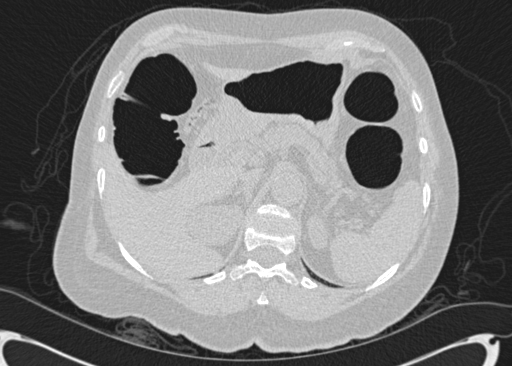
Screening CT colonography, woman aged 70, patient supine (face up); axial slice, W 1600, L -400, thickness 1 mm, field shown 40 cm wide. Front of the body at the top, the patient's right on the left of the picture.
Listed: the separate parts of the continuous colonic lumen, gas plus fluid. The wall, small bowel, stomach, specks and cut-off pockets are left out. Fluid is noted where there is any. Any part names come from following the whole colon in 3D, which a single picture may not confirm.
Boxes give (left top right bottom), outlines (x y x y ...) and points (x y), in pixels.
The slice lies about 12 cm above the iliac crests. Colon lumen: 4 pieces.
1. Loop of colon, on the patient's right: (113 54 195 178); 4.4 cm wide.
2. Loop of colon, on the patient's right: (139 179 161 184); 0.4 cm wide.
3. Loop of colon, on the patient's left: (344 73 397 121); 3.6 cm wide.
4. Loop of colon, on the patient's left: (346 126 401 187); 4.2 cm wide.
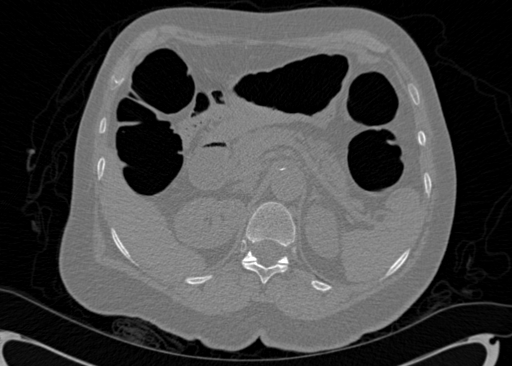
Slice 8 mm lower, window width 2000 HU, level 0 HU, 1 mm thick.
The open lumen of the colon shows in 4 places.
1. Loop of colon, on the patient's right: (116 98 182 194); 4.2 cm wide.
2. Loop of colon, on the patient's right: (132 49 193 113); 4.0 cm wide.
3. Loop of colon, on the patient's left: (347 72 397 125); 3.7 cm wide.
4. Loop of colon, on the patient's left: (348 130 402 190); 3.8 cm wide.
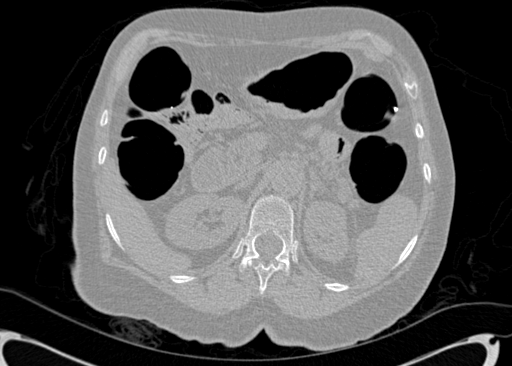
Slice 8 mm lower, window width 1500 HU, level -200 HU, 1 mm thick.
The open lumen of the colon shows in 4 places.
1. Loop of colon, on the patient's right: (118 120 183 199); 4.5 cm wide.
2. Loop of colon, on the patient's right: (129 47 190 110); 4.0 cm wide.
3. Loop of colon, on the patient's left: (342 75 396 131); 3.4 cm wide.
4. Loop of colon, on the patient's left: (350 136 405 202); 4.1 cm wide.